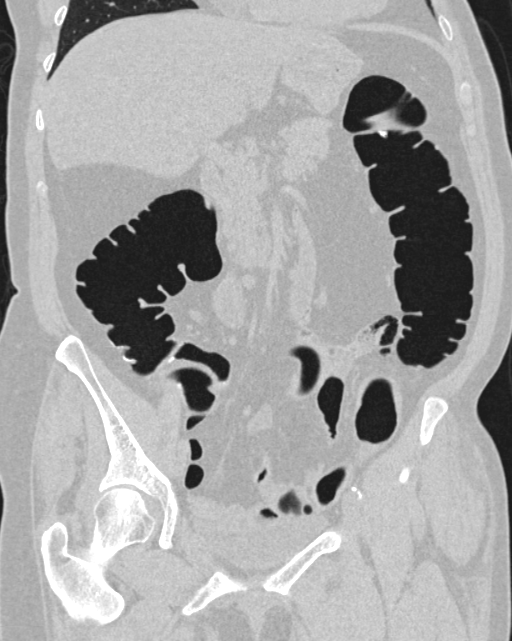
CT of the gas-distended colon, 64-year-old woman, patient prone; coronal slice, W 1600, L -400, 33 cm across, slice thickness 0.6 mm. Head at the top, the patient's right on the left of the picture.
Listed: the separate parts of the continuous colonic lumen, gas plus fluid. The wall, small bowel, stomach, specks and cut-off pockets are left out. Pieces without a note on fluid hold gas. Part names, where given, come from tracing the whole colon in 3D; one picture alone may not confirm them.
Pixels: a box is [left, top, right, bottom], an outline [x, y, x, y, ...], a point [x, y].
Colon lumen: 7 pieces.
1. Stretch from the hepatic flexure to the upper cecum or lowest ascending colon, on the patient's right: outline [181, 190, 197, 192, 214, 212, 221, 265, 212, 278, 194, 280, 181, 261, 176, 268, 185, 281, 177, 293, 159, 283, 164, 300, 137, 297, 140, 309, 162, 307, 154, 320, 166, 314, 173, 324, 164, 339, 172, 342, 170, 349, 152, 370, 140, 373, 132, 365, 138, 361, 126, 355, 131, 347, 108, 335, 115, 326, 98, 320, 77, 293, 78, 285, 86, 286, 77, 269, 97, 259, 93, 251, 100, 241, 118, 245, 110, 236, 117, 227, 134, 235, 131, 220, 150, 211, 158, 197]; 4.3 cm wide.
2. Cecum, on the patient's right: [177, 369, 213, 410]; 1.5 cm wide.
3. Sigmoid colon, on the patient's left: outline [301, 347, 303, 347, 304, 349, 311, 350, 315, 354, 318, 364, 315, 380, 310, 388, 305, 390, 303, 389, 302, 384, 303, 362, 300, 357, 295, 354, 296, 350, 300, 349]; 1.0 cm wide.
4. Sigmoid colon, on the patient's left: outline [336, 470, 343, 471, 342, 478, 336, 486, 332, 499, 329, 500, 327, 503, 323, 503, 319, 499, 317, 493, 317, 486, 323, 477, 331, 474]; 1.2 cm wide.
5. Splenic flexure, on the patient's left: outline [370, 76, 386, 77, 398, 82, 404, 89, 402, 99, 409, 94, 408, 101, 419, 101, 424, 110, 421, 123, 405, 123, 398, 116, 398, 107, 392, 106, 365, 116, 361, 120, 368, 126, 366, 129, 351, 131, 345, 128, 343, 120, 351, 91, 358, 82]; 2.4 cm wide.
6. Transverse colon near the splenic flexure, on the patient's left: outline [388, 131, 416, 131, 421, 138, 412, 149, 428, 141, 439, 152, 450, 179, 437, 191, 454, 187, 467, 205, 463, 220, 471, 225, 470, 249, 463, 252, 471, 264, 471, 306, 468, 318, 454, 320, 465, 326, 464, 333, 459, 339, 449, 336, 455, 349, 430, 366, 404, 363, 397, 350, 403, 330, 412, 330, 403, 317, 423, 315, 402, 309, 395, 284, 402, 266, 396, 244, 407, 236, 395, 236, 389, 222, 406, 206, 382, 208, 370, 188, 369, 171, 377, 164, 363, 164, 354, 143, 355, 136, 375, 132, 386, 139]; 4.6 cm wide.
7. Junction of the sigmoid and descending colon, on the patient's left: [356, 380, 395, 441]; 2.5 cm wide.